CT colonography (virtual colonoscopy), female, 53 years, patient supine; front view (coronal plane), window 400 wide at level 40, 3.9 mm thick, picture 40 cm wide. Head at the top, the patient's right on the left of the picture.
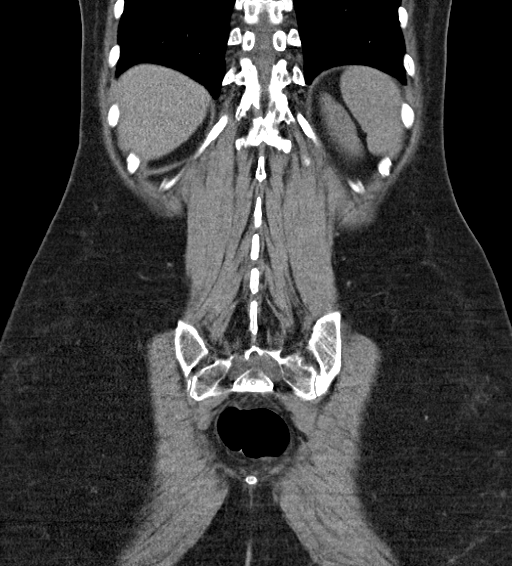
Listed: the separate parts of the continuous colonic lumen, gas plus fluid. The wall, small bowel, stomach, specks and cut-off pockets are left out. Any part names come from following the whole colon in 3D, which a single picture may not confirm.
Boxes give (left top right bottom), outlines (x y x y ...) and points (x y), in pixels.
One piece of colon lumen.
1. Rectosigmoid region, near the midline: (220 409 287 457); 3.5 cm wide; gas only.